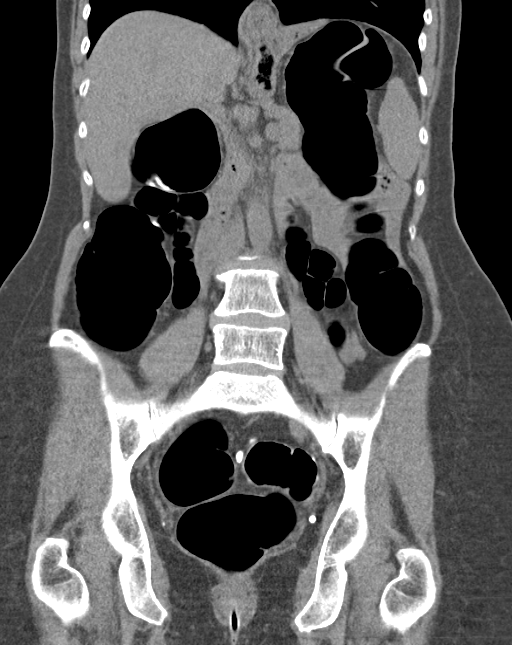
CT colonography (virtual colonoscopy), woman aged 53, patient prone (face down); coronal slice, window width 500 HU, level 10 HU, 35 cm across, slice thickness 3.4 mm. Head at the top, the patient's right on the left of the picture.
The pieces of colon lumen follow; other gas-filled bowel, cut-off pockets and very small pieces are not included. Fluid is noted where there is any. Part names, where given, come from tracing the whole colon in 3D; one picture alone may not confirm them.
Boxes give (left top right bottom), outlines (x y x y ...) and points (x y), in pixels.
Colon lumen: 8 pieces.
| Part | Side | Place | Width | Content |
| --- | --- | --- | --- | --- |
| ascending colon near the cecum | on the patient's right | (77 206 170 348) | 5.4 cm | gas |
| hepatic flexure | on the patient's right | (137 110 219 190) | 4.6 cm | gas-filled; some tagged residue lies along the wall |
| upper rectum or lowest sigmoid colon | - | (160 424 232 505) | 4.1 cm | gas |
| rectum | near the midline | (178 495 292 567) | 4.4 cm | gas |
| sigmoid colon | near the midline | outline (271 442 286 447 290 458 299 450 313 462 314 478 304 498 295 497 289 485 284 486 281 482 258 482 247 471 246 461 253 448 258 444) | 2.7 cm | gas |
| descending colon running into the splenic flexure | on the patient's left | outline (333 22 351 23 361 35 354 45 324 63 328 71 340 77 339 83 348 82 363 91 362 114 370 128 376 162 374 171 363 177 372 178 372 185 361 193 337 192 308 161 304 150 307 132 287 94 286 70 296 48) | 4.6 cm | gas |
| splenic flexure | on the patient's left | outline (369 29 373 30 383 41 390 59 390 66 385 79 375 86 366 86 357 81 342 65 348 56 369 45 371 37 366 32) | 2.6 cm | gas |
| descending colon | on the patient's left | (347 241 420 350) | 4.0 cm | gas |